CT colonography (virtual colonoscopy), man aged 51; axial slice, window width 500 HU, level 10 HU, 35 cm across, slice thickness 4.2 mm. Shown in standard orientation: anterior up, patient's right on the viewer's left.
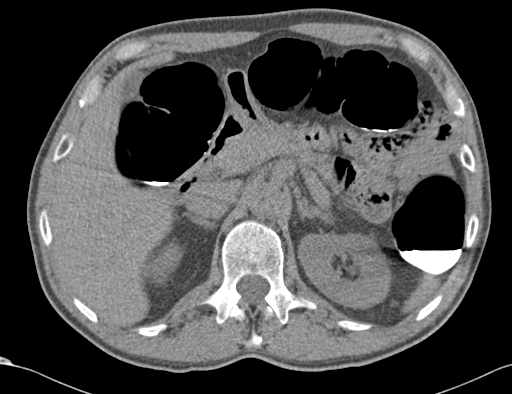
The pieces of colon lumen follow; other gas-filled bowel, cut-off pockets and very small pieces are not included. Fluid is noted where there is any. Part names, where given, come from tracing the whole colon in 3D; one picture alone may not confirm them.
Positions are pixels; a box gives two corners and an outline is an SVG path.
Patient supine (lying on the back): fluid settles along the posterior wall.
The slice lies about 11 cm above the iliac crests. The open lumen of the colon shows in 5 places.
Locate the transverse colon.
Near the midline, x1=249 y1=39 x2=319 y2=108, 3.6 cm wide; on the patient's left, x1=313 y1=51 x2=414 y2=128, 4.1 cm wide.
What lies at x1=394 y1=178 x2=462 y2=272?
Descending colon, 4.2 cm wide, fluid fills about 20%, contrast-tagged, about 1040 HU, up to 18 mm deep, fluid at x1=401 y1=247 x2=460 y2=272.
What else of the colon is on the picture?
Right colic (hepatic) flexure running into the ascending colon, on the patient's right, x1=119 y1=145 x2=130 y2=173, 0.5 cm wide.
Right colic (hepatic) flexure, on the patient's right, x1=121 y1=64 x2=222 y2=180, 4.2 cm wide, gas, with bright residue at its wall.
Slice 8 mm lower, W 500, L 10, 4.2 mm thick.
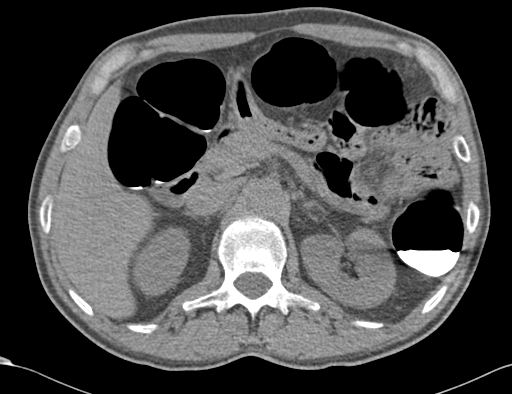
Colon lumen: 5 pieces.
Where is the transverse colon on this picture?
On the patient's left, x1=253 y1=39 x2=333 y2=104, 4.2 cm wide; on the patient's left, x1=346 y1=61 x2=402 y2=124, 3.2 cm wide.
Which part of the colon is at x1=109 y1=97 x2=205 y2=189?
Right colic (hepatic) flexure running into the ascending colon, 4.2 cm wide.
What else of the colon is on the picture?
Right colic (hepatic) flexure, on the patient's right, x1=138 y1=60 x2=223 y2=128, 4.0 cm wide.
Descending colon, on the patient's left, x1=393 y1=203 x2=461 y2=275, 4.4 cm wide, 30% of it is fluid, tagged bright, near 1050 HU, up to 20 mm deep, fluid at x1=399 y1=247 x2=457 y2=275.
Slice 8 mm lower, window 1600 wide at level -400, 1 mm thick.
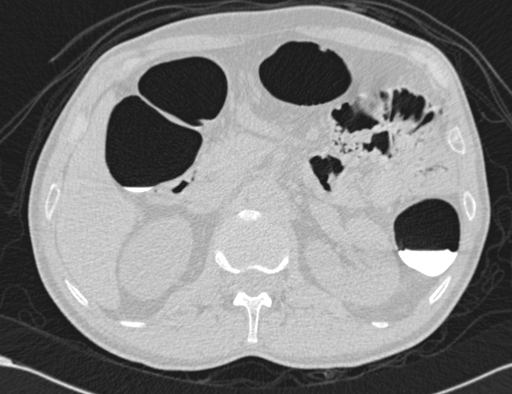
The open lumen of the colon shows in 4 places.
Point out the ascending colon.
On the patient's right, x1=106 y1=96 x2=201 y2=191, 5.1 cm wide, a little fluid, tagged bright, near 650 HU, up to 4 mm deep, fluid at x1=124 y1=186 x2=152 y2=191.
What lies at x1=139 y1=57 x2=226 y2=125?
Right colic (hepatic) flexure, 4.2 cm wide.
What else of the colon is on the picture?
Transverse colon, on the patient's left, x1=259 y1=42 x2=350 y2=104, 4.1 cm wide.
Descending colon, on the patient's left, x1=395 y1=199 x2=459 y2=275, 4.1 cm wide, 30% of it is fluid, tagged (1070 HU), up to 19 mm deep, fluid at x1=400 y1=248 x2=455 y2=275.